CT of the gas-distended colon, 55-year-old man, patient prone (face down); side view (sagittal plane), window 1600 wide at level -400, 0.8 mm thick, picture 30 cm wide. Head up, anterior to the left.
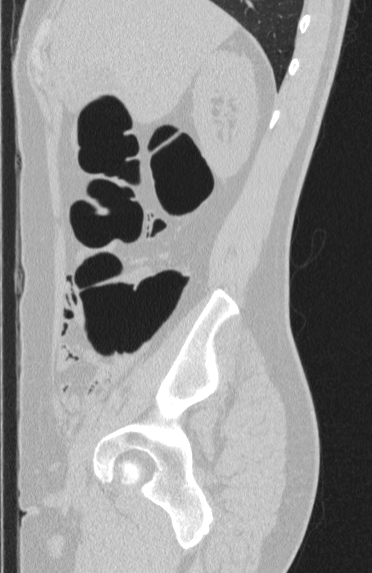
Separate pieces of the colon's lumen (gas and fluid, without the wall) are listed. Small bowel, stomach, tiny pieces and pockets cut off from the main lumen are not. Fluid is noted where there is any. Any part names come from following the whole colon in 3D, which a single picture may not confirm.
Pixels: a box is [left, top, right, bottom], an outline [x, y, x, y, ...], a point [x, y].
The plane lies 8 cm right of the midline. 6 separate pieces of colon lumen.
1. Transverse colon: [70, 96, 138, 183]; 4.1 cm wide; almost all gas.
2. Transverse colon: [71, 180, 142, 247]; 2.7 cm wide.
3. Cecum near the ascending colon: [75, 254, 121, 287]; 2.0 cm wide.
4. Cecum: outline [167, 271, 187, 279, 174, 307, 153, 333, 131, 351, 114, 349, 105, 354, 97, 350, 88, 336, 80, 293, 89, 287, 117, 284, 131, 285, 135, 291, 144, 280]; 5.1 cm wide.
5. Ascending colon near the hepatic flexure: outline [164, 126, 169, 126, 176, 130, 152, 149, 149, 149, 148, 147, 153, 135, 158, 129]; 1.0 cm wide.
6. Ascending colon: [151, 134, 213, 214]; 4.5 cm wide.